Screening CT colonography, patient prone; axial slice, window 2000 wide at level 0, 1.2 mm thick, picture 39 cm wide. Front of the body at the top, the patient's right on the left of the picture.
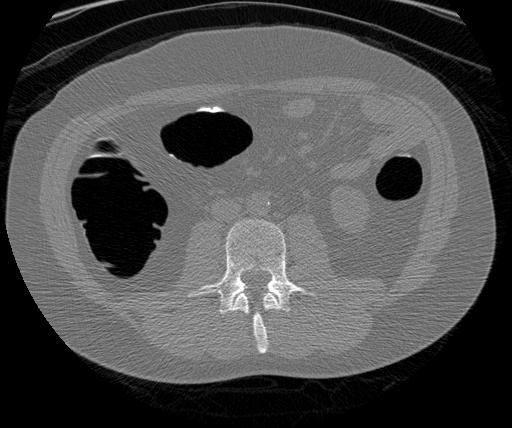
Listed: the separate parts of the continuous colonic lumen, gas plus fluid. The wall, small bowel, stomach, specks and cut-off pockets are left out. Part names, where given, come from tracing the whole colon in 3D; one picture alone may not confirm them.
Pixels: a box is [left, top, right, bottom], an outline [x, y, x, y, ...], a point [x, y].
Level: about 5 cm above the iliac crests. 3 separate pieces of colon lumen.
Loop of colon, on the patient's right, at [72, 158, 167, 276]: 5.1 cm wide, gas, with bright residue at its wall. Loop of colon, on the patient's right, at [161, 107, 252, 166]: 4.3 cm wide, a little fluid, tagged (1350 HU), up to 5 mm deep, fluid at [202, 107, 224, 113]. Loop of colon, on the patient's left, at [376, 154, 421, 199]: 3.1 cm wide, filled with gas.